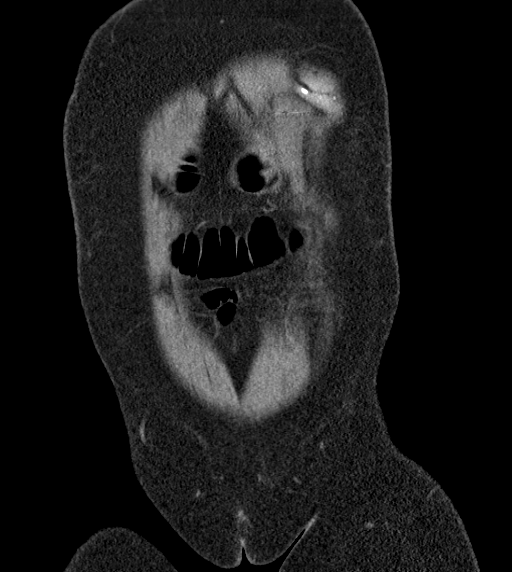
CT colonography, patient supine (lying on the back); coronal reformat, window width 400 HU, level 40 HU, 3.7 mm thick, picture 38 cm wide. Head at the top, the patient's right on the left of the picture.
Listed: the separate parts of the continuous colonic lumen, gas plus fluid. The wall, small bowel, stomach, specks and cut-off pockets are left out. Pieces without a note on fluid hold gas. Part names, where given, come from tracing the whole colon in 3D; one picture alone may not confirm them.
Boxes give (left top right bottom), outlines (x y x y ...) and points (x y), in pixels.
Colon lumen: 4 pieces.
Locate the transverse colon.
On the patient's right, (183 245 197 273), 1.0 cm wide; near the midline, (199 232 235 276), 1.6 cm wide; near the midline, (239 246 247 267), 0.6 cm wide; near the midline, (251 223 270 261), 1.4 cm wide.